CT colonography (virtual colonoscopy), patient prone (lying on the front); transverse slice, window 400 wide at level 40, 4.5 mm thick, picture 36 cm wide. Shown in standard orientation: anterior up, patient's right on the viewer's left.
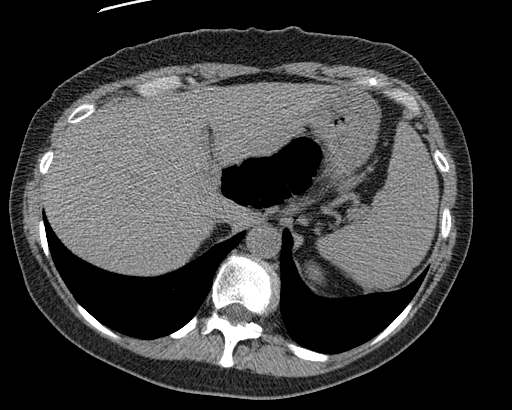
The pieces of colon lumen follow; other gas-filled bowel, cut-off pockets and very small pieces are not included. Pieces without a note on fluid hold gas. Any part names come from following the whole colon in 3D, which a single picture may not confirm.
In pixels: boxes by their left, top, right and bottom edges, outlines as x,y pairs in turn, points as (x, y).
The slice lies about 17 cm above the iliac crests. One piece of colon lumen.
1. Transverse colon, near the midline: outline (303,140,315,145,318,157,309,174,310,181,301,190,293,192,283,179,282,183,289,193,267,205,262,204,258,195,259,206,248,201,241,203,223,192,224,172,240,169,249,162,282,156); 2.5 cm wide.